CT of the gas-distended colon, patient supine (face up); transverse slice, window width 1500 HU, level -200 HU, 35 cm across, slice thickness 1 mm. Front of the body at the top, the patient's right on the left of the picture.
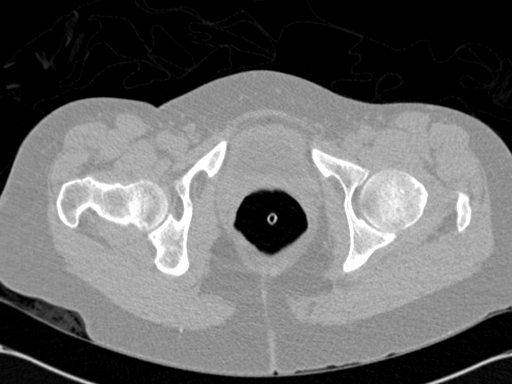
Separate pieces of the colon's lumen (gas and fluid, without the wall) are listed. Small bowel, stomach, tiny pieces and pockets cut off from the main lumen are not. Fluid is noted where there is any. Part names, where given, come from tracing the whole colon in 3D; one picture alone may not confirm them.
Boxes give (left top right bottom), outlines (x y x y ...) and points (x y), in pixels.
Level: about 15 cm below the iliac crests. The open lumen of the colon shows in one place.
1. Rectum, near the midline: (235 191 306 253); 3.8 cm wide.
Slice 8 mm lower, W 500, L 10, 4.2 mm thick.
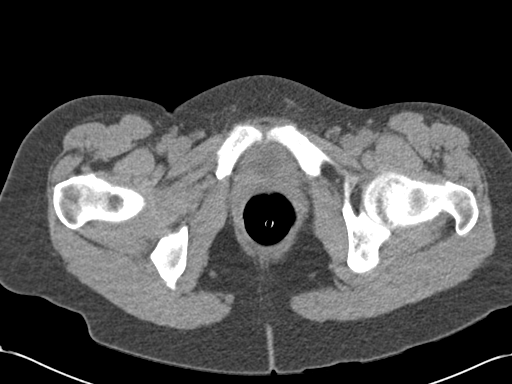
Colon lumen: one piece.
1. Rectum, near the midline: (245 196 292 242); 3.0 cm wide.
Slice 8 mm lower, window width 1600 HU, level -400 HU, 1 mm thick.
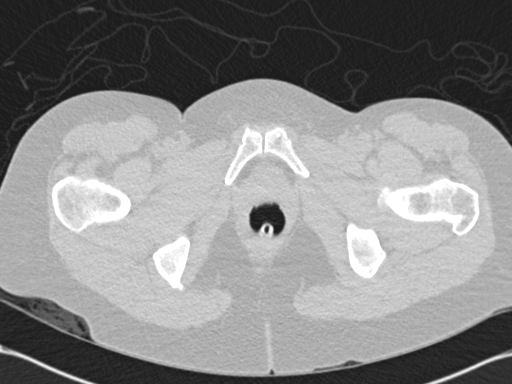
Colon lumen: one piece.
1. Rectum, near the midline: outline (265 205 276 205 283 216 284 222 282 228 277 233 274 232 273 225 267 220 265 220 257 230 253 228 251 225 250 214 253 209 256 210 259 207); 1.1 cm wide.